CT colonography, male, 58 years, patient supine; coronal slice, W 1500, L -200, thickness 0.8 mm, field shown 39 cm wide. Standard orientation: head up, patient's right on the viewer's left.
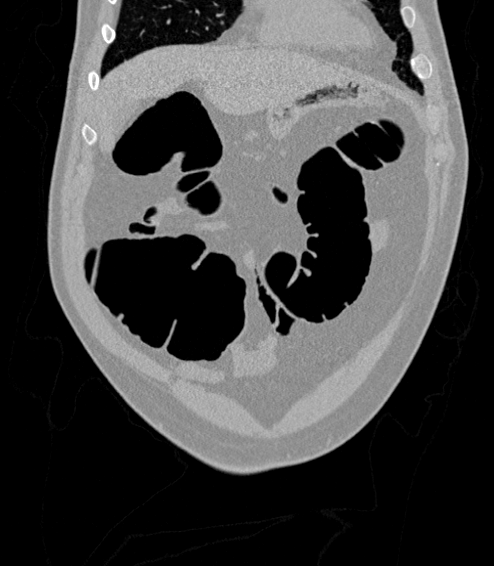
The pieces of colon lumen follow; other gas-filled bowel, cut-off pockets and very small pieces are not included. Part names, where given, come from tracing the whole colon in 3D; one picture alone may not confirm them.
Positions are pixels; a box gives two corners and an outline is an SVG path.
Colon lumen: 7 pieces.
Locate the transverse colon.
Transverse colon running into the hepatic flexure, on the patient's right, x1=113 y1=91 x2=221 y2=174, 4.3 cm wide, gas-filled, no fluid; on the patient's right, outline M200 172H207V176L187 190H181L179 188L178 183L183 177Z, 1.1 cm wide, filled with gas; on the patient's right, x1=187 y1=182 x2=219 y2=213, 2.0 cm wide, no fluid; on the patient's left, outline M326 147L333 148L361 177L366 210L362 221L368 226L371 254L355 299L349 304L344 301V307L335 316L327 318L323 312L322 320L314 321L291 311L270 287L265 273L271 258L285 253L295 260L286 289L297 279L300 269L307 277L312 274L302 265V254L307 252L314 259L318 256L307 242L319 233L308 232L312 223H304L298 211V199L306 191L297 182L302 165Z, 4.7 cm wide, gas only; splenic flexure running into the transverse colon, on the patient's left, outline M381 121L391 123L401 133L403 141L401 146L397 145L399 154L395 159L385 161L375 155L381 166L375 169L366 168L351 159L337 145V141L349 133L358 137L359 134L355 129L366 123L377 126L387 134Z, 2.3 cm wide, filled with gas.
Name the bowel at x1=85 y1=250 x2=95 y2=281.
Upper cecum or lowest ascending colon, 0.7 cm wide, filled with gas.
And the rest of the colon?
Cecum near the ascending colon, on the patient's right, x1=95 y1=234 x2=245 y2=359, 6.6 cm wide, no fluid.